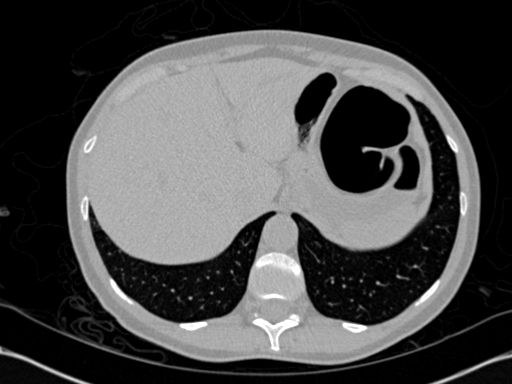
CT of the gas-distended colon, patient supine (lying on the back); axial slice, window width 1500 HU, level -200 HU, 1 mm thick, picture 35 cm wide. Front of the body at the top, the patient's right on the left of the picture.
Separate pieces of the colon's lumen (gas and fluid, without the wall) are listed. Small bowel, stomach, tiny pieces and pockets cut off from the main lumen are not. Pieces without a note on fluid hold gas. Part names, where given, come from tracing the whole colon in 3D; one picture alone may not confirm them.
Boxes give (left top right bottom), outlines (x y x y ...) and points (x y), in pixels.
The slice lies about 16 cm above the top of the iliac crests. One piece of colon lumen.
| Part | Side | Place | Width |
| --- | --- | --- | --- |
| splenic flexure | on the patient's left | (321 86 409 192) | 4.0 cm |
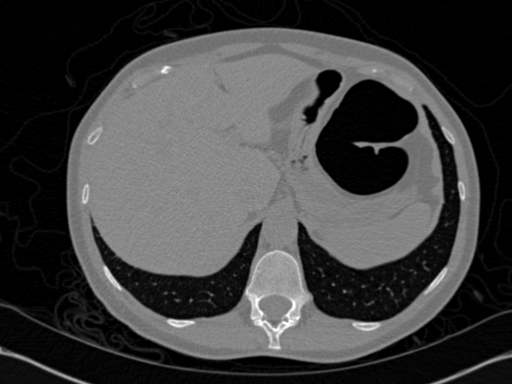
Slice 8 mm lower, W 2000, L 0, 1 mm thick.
The open lumen of the colon shows in one place.
| Part | Side | Place | Width |
| --- | --- | --- | --- |
| descending colon running into the splenic flexure | on the patient's left | (316 80 417 194) | 4.0 cm |
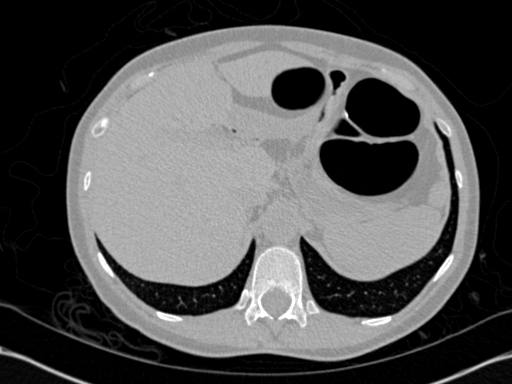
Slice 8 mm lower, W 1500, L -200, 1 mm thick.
Colon lumen: 4 pieces.
| Part | Side | Place | Width |
| --- | --- | --- | --- |
| transverse colon | near the midline | (272 68 324 108) | 2.7 cm |
| descending colon running into the splenic flexure | on the patient's left | (320 140 417 194) | 3.5 cm |
| splenic flexure | on the patient's left | (335 120 358 135) | 0.9 cm |
| splenic flexure | on the patient's left | (346 78 419 136) | 3.5 cm |